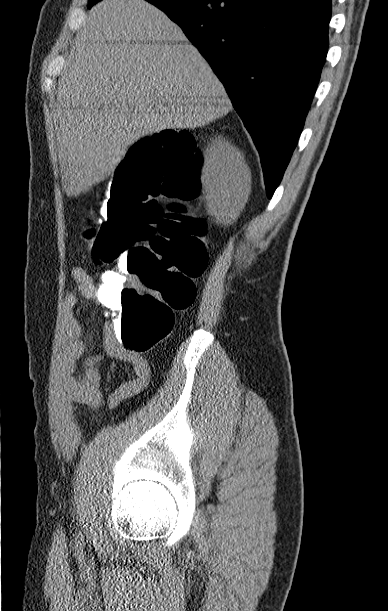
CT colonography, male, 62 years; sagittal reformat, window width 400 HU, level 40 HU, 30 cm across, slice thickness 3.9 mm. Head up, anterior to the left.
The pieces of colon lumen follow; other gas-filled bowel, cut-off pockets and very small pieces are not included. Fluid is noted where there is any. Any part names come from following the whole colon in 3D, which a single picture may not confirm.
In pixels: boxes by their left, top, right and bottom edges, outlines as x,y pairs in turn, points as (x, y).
Patient prone (face down): fluid settles along the front wall.
The plane lies 8 cm right of the midline. The open lumen of the colon shows in 3 places.
| Part | Place | Width | Content |
| --- | --- | --- | --- |
| loop of colon | outline (169,130,175,132,177,142,181,131,193,138,191,155,200,159,198,191,192,198,181,198,187,182,182,180,174,196,168,196,163,192,167,173,162,172,157,192,149,191,140,201,143,206,154,201,161,212,155,221,145,223,150,232,133,238,106,261,94,245,103,224,109,221,101,213,109,183,115,180,116,171,139,142,156,135,159,147,165,149,162,132) | 3.1 cm | a little fluid, tagged bright, near 640 HU, fluid at (l=101, t=189, r=110, b=219) |
| loop of colon | outline (100,288,121,288,132,291,141,298,151,297,171,311,173,321,170,329,143,350,129,342,119,342,114,325,115,311,99,300,97,293) | 3.7 cm | about 25% fluid, tagged bright, near 820 HU, fluid at (l=97, t=288, r=123, b=342) |
| loop of colon | outline (165,220,177,224,193,222,201,226,201,232,188,234,198,239,205,253,206,263,201,271,192,275,175,264,163,268,190,280,194,287,192,301,181,308,166,300,159,289,148,286,137,272,123,272,120,267,124,254,132,250,145,249,160,262,164,258,151,243,157,237,167,243,173,241,161,230,161,223) | 2.5 cm | under 5% fluid, contrast-tagged, about 800 HU, up to 8 mm deep, fluid at (l=120, t=254, r=129, b=272) |